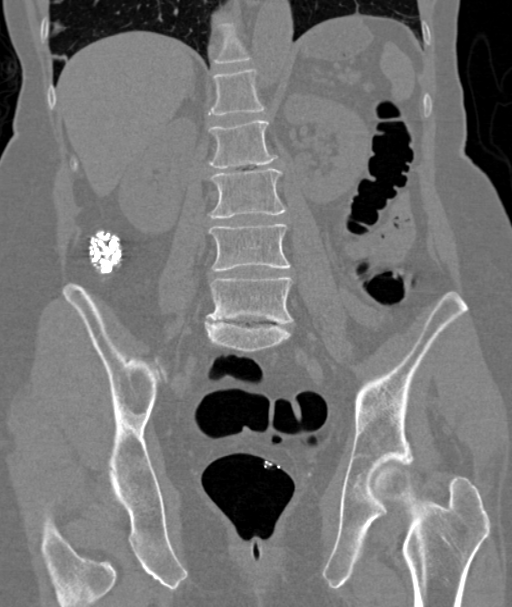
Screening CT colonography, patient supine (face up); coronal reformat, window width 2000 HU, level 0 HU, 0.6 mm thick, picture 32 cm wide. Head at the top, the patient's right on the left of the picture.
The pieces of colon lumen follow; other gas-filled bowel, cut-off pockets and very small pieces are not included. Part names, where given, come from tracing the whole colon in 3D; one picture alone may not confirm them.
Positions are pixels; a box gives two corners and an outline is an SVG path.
8 separate pieces of colon lumen.
| Part | Side | Place | Width | Content |
| --- | --- | --- | --- | --- |
| right colic (hepatic) flexure running into the ascending colon | on the patient's right | x1=91 y1=234 x2=122 y2=274 | 1.8 cm | filled with fluid, tagged (1510 HU) |
| sigmoid colon near the rectum | near the midline | x1=196 y1=389 x2=268 y2=436 | 2.7 cm | filled with gas |
| rectum | near the midline | x1=202 y1=453 x2=293 y2=539 | 3.9 cm | gas only |
| sigmoid colon | near the midline | x1=212 y1=356 x2=261 y2=381 | 1.2 cm | no fluid |
| sigmoid colon | on the patient's left | x1=274 y1=392 x2=326 y2=432 | 1.6 cm | gas-filled, no fluid |
| descending colon near the left colic (splenic) flexure | on the patient's left | outline M395 122L404 125L409 137L407 145L412 152L410 162L406 160L404 163L408 166L407 171L402 169L400 172L406 180L402 186H392L395 194L386 197L382 208L375 210L377 217L373 223L355 221L365 230L353 232L348 223L353 221L350 216L354 198L359 195V184L363 179L370 182L377 180L369 169V161L376 154L373 138L385 133L379 130L380 123Z | 2.1 cm | gas only |
| sigmoid-descending junction | on the patient's left | outline M386 271H390V278L395 280H398L399 278L401 279L403 291L402 297L398 301L391 302L390 304L389 302L377 300L370 294L365 286V283L367 284L377 275L385 273Z | 1.6 cm | gas only |
| left colic (splenic) flexure | on the patient's left | x1=377 y1=102 x2=398 y2=117 | 1.0 cm | no fluid |